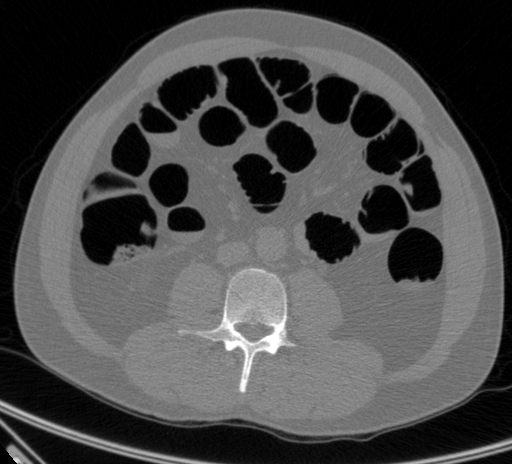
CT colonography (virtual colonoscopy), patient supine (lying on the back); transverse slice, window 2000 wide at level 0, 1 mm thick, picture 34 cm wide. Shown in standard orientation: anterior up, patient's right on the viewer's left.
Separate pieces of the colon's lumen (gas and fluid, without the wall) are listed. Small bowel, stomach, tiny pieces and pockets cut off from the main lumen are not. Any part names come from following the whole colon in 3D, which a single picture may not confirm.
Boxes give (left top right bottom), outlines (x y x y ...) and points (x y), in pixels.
The slice lies about 4 cm above the iliac crests. Colon lumen: 3 pieces.
1. Ascending colon, on the patient's right: (81 195 155 263); 3.1 cm wide; no fluid.
2. Ascending colon, on the patient's right: (95 175 123 187); 0.8 cm wide; gas-filled, no fluid.
3. Descending colon, on the patient's left: (389 228 441 281); 3.1 cm wide; gas only.